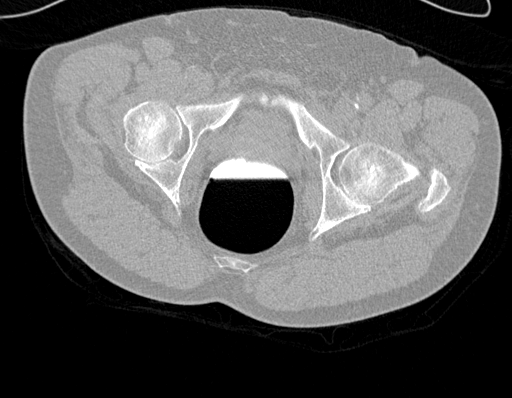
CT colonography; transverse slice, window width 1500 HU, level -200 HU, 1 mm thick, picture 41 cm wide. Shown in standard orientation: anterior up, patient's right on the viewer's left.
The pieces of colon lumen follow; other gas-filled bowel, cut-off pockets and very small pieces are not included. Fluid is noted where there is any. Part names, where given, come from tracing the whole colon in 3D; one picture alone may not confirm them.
Boxes give (left top right bottom), outlines (x y x y ...) and points (x y), in pixels.
Position: prone, as the fluid layers on the front side.
Height: about 15 cm below the iliac crests. Colon lumen: one piece.
1. Rectum, near the midline: (199 157 293 252); 7.1 cm wide; 20% of it is fluid, contrast-tagged, about 870 HU, up to 19 mm deep, fluid at (211 157 286 180).